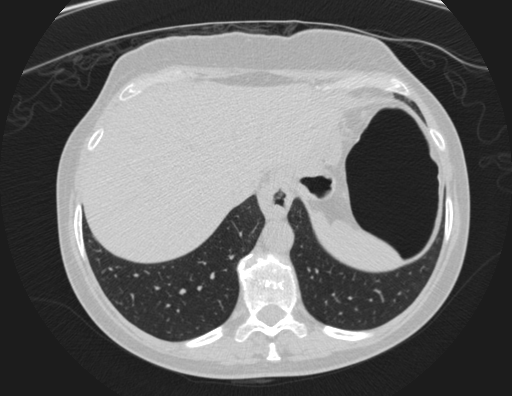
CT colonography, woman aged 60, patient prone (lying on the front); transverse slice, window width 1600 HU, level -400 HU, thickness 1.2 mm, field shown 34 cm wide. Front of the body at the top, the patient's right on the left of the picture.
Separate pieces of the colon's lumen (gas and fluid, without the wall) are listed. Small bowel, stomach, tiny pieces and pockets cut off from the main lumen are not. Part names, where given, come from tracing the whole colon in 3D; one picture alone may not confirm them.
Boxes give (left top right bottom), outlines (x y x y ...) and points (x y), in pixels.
Height: about 18 cm above the iliac crests. The open lumen of the colon shows in one place.
| Part | Side | Place | Width | Content |
| --- | --- | --- | --- | --- |
| descending colon running into the splenic flexure | on the patient's left | (346 109 437 258) | 6.0 cm | filled with gas |